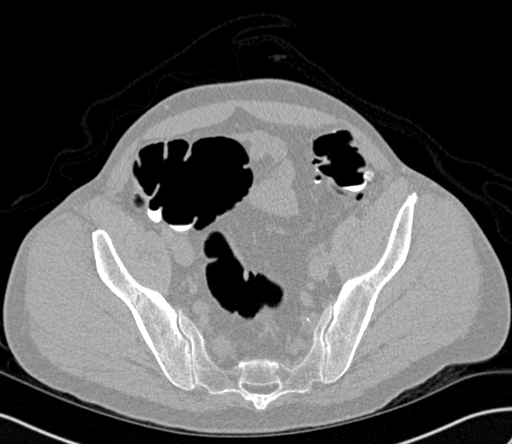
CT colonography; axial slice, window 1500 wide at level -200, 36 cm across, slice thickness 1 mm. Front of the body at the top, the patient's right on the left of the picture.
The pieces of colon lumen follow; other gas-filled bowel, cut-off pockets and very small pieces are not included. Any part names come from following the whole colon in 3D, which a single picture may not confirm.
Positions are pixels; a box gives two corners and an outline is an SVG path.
The fluid lies against the posterior wall of the bowel, so the patient is supine (lying on the back).
The slice lies about 9 cm below the iliac crests. Colon lumen: 3 pieces.
1. Cecum, on the patient's right: x1=134 y1=137 x2=252 y2=230; 4.5 cm wide; 5% of it is fluid, tagged (750 HU), up to 8 mm deep, fluid at x1=148 y1=208 x2=161 y2=221 and x1=163 y1=220 x2=192 y2=230.
2. Sigmoid colon near the rectum, near the midline: outline M215 232L222 236L241 266L245 282L249 280L250 272L254 277L262 275L279 288L281 296L276 304L271 306L264 302L253 316L247 317L236 309L231 311L222 306L213 295L206 275L207 266L218 259L205 252V243Z; 2.5 cm wide; gas only.
3. Sigmoid colon, on the patient's left: outline M338 131L349 133L351 138L347 143L350 147L356 148L355 151L364 162L363 165L356 168V172L362 174L360 183L339 185L332 176L325 174L319 168L329 165L331 160L326 154L317 155L315 153L314 141L319 137L335 134Z; 2.0 cm wide; gas-filled; some tagged residue lies along the wall.